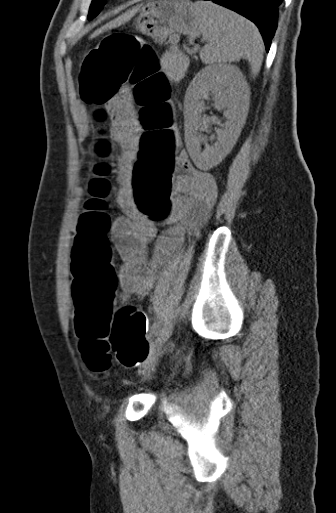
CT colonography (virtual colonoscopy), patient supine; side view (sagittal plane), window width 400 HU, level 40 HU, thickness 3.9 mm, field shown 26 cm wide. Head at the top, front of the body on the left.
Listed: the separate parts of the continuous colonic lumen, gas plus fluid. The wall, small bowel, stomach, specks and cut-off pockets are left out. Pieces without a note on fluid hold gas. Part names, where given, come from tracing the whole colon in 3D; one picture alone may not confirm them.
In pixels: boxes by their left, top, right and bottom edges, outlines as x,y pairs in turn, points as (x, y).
The plane lies 7 cm left of the midline. The open lumen of the colon shows in 10 places.
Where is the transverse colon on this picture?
(l=72, t=213, r=114, b=337), 3.1 cm wide; (l=80, t=341, r=108, b=370), 1.4 cm wide; (l=87, t=200, r=105, b=208), 0.7 cm wide; (l=91, t=179, r=107, b=196), 1.1 cm wide.
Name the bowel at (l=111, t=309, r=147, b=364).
Sigmoid colon, 2.5 cm wide, gas, with bright residue at its wall.
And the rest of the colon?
Left colic (splenic) flexure, (l=81, t=35, r=136, b=102), 3.2 cm wide.
Left colic (splenic) flexure, outline (145,47,147,47,151,51,155,59,157,69,144,77,136,81,133,81,132,76,138,68,138,62,142,54,142,51), 1.4 cm wide.
Descending colon, (l=134, t=130, r=171, b=215), 2.8 cm wide.
Descending colon near the left colic (splenic) flexure, (l=135, t=74, r=168, b=103), 1.9 cm wide.
Descending colon near the left colic (splenic) flexure, (l=142, t=104, r=169, b=128), 1.8 cm wide.